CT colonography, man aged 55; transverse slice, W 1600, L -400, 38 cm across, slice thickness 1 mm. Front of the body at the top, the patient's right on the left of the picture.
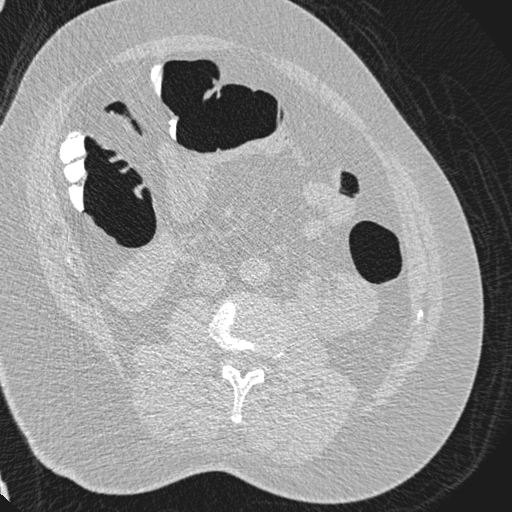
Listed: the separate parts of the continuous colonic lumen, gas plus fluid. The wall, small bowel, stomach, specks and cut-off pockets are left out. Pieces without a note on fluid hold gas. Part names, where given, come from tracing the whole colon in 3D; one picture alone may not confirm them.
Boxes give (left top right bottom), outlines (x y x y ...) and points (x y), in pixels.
Position: in right lateral decubitus, as the fluid layers on the right side.
Level: about 6 cm above the iliac crests. 4 separate pieces of colon lumen.
1. Ascending colon, on the patient's right: (61 136 84 162); 1.3 cm wide; fluid-filled, almost no gas, tagged (940 HU).
2. Ascending colon, on the patient's right: outline (87 136 102 149 115 153 109 162 127 163 118 170 120 173 132 168 141 177 141 183 132 190 137 198 143 198 143 188 149 191 155 229 145 244 119 244 91 215 83 212 84 207 79 210 71 199 70 188 79 188 88 172 70 180 65 169 81 160 85 166); 3.9 cm wide; 10% of it is fluid, tagged (950 HU), up to 16 mm deep, fluid at (65 160 86 180) and (70 184 83 210).
3. Transverse colon, near the midline: (161 60 276 152); 4.0 cm wide; a little fluid, tagged bright, near 1280 HU, up to 6 mm deep, fluid at (170 119 177 140).
4. Descending colon, on the patient's left: (349 221 401 283); 3.6 cm wide.
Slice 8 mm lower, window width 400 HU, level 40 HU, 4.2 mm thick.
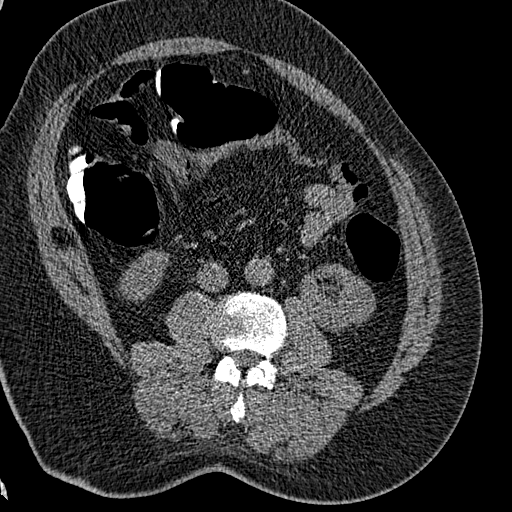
The open lumen of the colon shows in 5 places.
1. Ascending colon, on the patient's right: outline (98 163 124 167 122 173 113 175 120 185 129 178 134 190 141 193 135 175 138 174 153 191 158 219 136 238 136 243 117 242 88 225 85 209 89 200 80 196 74 202 70 197 70 178); 4.0 cm wide; fluid fills about 10%, contrast-tagged, about 910 HU, up to 16 mm deep, fluid at (68 172 88 202).
2. Ascending colon, on the patient's right: (72 157 86 170); 0.7 cm wide; fluid-filled, almost no gas, tagged bright, near 900 HU.
3. Ascending colon, on the patient's right: (76 203 84 221); 0.6 cm wide; fluid-filled, almost no gas, contrast-tagged, about 900 HU.
4. Transverse colon, on the patient's right: outline (177 64 203 68 211 86 220 84 224 90 236 87 257 94 274 109 273 124 265 132 260 132 257 125 251 136 205 145 186 140 178 133 178 125 188 122 162 98 161 90 162 70); 4.0 cm wide.
5. Descending colon, on the patient's left: (347 215 398 279); 3.4 cm wide.
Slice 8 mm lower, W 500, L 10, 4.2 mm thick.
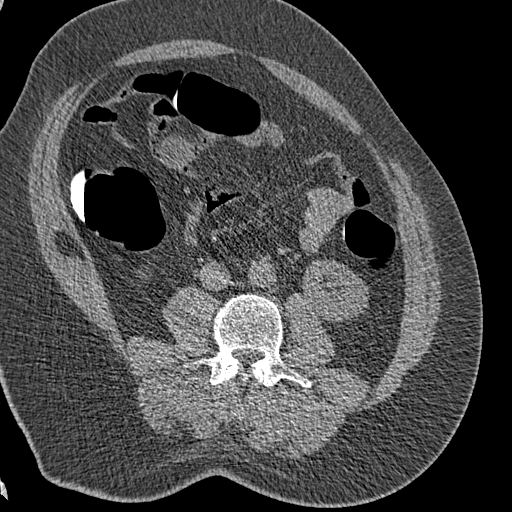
The open lumen of the colon shows in 5 places.
1. Ascending colon, on the patient's right: outline (120 168 139 173 142 180 137 182 147 190 150 186 156 196 164 229 160 239 150 247 133 250 127 247 126 237 116 240 101 235 96 225 92 229 86 223 85 208 82 208 83 220 72 202 75 190 84 188 100 174 116 178 116 170); 4.5 cm wide; about 5% fluid, tagged bright, near 980 HU, up to 10 mm deep, fluid at (71 187 84 218).
2. Ascending colon, on the patient's right: (72 173 84 187); 0.5 cm wide; filled with fluid, tagged bright, near 940 HU.
3. Transverse colon, on the patient's right: (167 73 181 96); 0.8 cm wide.
4. Transverse colon, near the midline: (174 74 259 134); 3.4 cm wide.
5. Descending colon, on the patient's left: (346 210 394 256); 2.9 cm wide.